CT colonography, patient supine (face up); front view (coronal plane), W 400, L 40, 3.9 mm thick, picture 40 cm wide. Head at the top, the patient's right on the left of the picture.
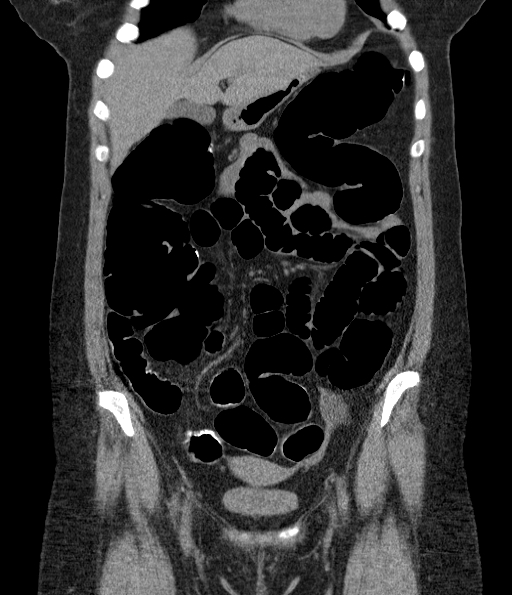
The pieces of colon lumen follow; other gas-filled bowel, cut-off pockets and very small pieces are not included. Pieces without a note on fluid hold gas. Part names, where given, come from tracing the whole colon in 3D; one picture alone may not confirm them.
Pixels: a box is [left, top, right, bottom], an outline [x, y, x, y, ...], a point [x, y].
The open lumen of the colon shows in 8 places.
1. Cecum near the ascending colon, on the patient's right: outline [116, 206, 148, 211, 163, 207, 180, 218, 187, 230, 186, 239, 172, 243, 163, 238, 160, 246, 166, 248, 167, 256, 178, 247, 194, 250, 196, 264, 185, 273, 185, 285, 192, 282, 201, 267, 212, 268, 211, 278, 202, 286, 219, 297, 219, 313, 208, 324, 201, 325, 205, 333, 196, 353, 188, 359, 173, 355, 155, 357, 146, 341, 155, 327, 182, 315, 181, 301, 144, 326, 134, 322, 134, 318, 146, 315, 144, 310, 132, 306, 129, 313, 124, 313, 109, 303, 106, 281, 114, 273, 105, 273, 108, 222]; 4.8 cm wide.
2. Hepatic flexure, on the patient's right: [113, 122, 213, 202]; 5.0 cm wide.
3. Sigmoid colon, near the midline: [216, 408, 275, 454]; 2.8 cm wide.
4. Sigmoid colon, near the midline: [247, 334, 310, 378]; 2.8 cm wide.
5. Sigmoid colon, near the midline: [251, 377, 308, 421]; 3.0 cm wide.
6. Left colic (splenic) flexure running into the transverse colon, on the patient's left: outline [369, 55, 381, 59, 389, 71, 401, 73, 399, 88, 389, 87, 391, 95, 381, 117, 362, 127, 354, 122, 354, 130, 345, 136, 333, 136, 321, 129, 305, 136, 308, 140, 321, 136, 332, 141, 324, 156, 339, 145, 354, 145, 387, 160, 394, 169, 401, 192, 396, 208, 356, 222, 336, 210, 334, 198, 338, 193, 362, 188, 363, 181, 343, 179, 326, 183, 300, 172, 285, 155, 276, 136, 285, 111, 306, 87, 324, 75, 336, 74, 345, 79, 348, 73, 361, 74, 359, 68]; 4.4 cm wide.
7. Sigmoid colon, on the patient's left: outline [312, 426, 318, 428, 321, 433, 321, 438, 317, 447, 314, 450, 307, 452, 299, 459, 293, 459, 286, 455, 284, 451, 285, 443, 298, 432]; 1.7 cm wide.
8. Sigmoid-descending junction, on the patient's left: outline [355, 321, 383, 326, 390, 333, 389, 345, 379, 366, 368, 380, 342, 387, 330, 379, 332, 362, 329, 357, 322, 370, 319, 365, 321, 358, 332, 352, 338, 353, 344, 363, 350, 361, 341, 345, 345, 333]; 3.3 cm wide.